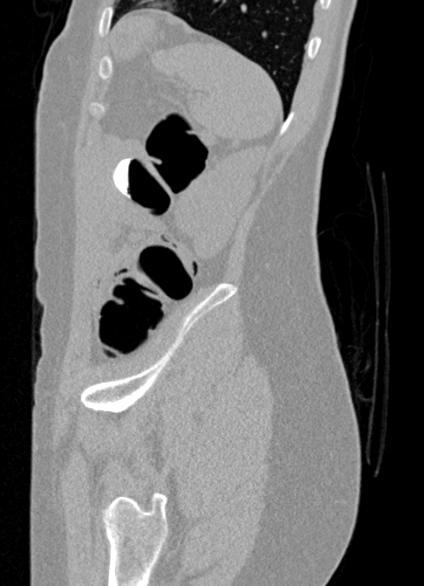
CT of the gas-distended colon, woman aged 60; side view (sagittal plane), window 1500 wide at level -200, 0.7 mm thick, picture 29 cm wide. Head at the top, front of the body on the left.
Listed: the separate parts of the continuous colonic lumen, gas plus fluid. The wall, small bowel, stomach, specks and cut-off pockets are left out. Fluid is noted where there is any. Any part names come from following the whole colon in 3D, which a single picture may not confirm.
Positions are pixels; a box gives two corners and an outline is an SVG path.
Patient prone: fluid settles along the anterior wall.
The plane lies 9 cm left of the midline. 4 separate pieces of colon lumen.
1. Colonic loop: outline M126 278L149 290L140 289L145 296L160 303L162 315L154 328L149 326L145 337L134 349L123 352L102 341L100 320L105 304L110 301L118 305L125 303L121 297L114 295V290L118 285H125Z; 3.1 cm wide.
2. Colonic loop: outline M124 159L136 160L167 194L169 203L165 211L158 214L154 213L153 207L143 206L131 197H127L115 184L114 171L120 161Z; 2.2 cm wide; fluid fills about 25%, contrast-tagged, about 880 HU, up to 13 mm deep, fluid at x1=113 y1=159 x2=131 y2=197.
3. Colonic loop: outline M149 247L167 248L178 258L191 281V288L186 295L180 298L169 296L141 267L140 255L144 249Z; 2.3 cm wide.
4. Colonic loop: outline M171 115L183 119L189 127L184 131L186 134L195 136L207 151L203 169L177 192L172 190L155 166L163 161L149 155L146 149L152 131Z; 2.9 cm wide.